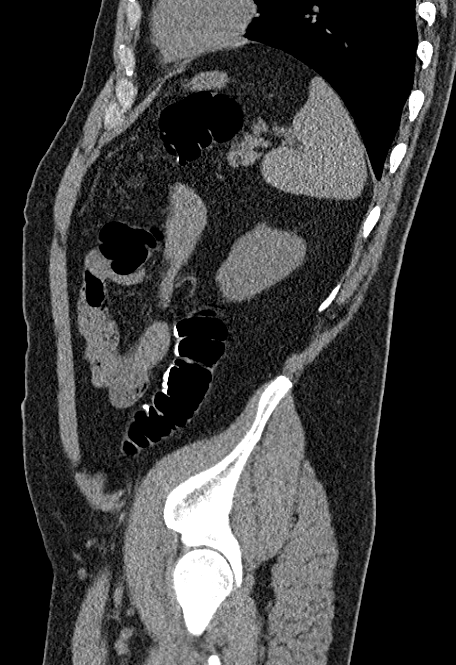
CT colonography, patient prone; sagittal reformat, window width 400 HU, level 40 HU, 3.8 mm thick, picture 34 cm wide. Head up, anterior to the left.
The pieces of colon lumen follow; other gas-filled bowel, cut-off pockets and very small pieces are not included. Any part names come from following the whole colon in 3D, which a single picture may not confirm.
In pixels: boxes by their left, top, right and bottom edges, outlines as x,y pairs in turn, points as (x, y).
The plane lies 9 cm left of the midline. The open lumen of the colon shows in 5 places.
| Part | Place | Width | Content |
| --- | --- | --- | --- |
| transverse colon | (l=100, t=223, r=145, b=272) | 2.3 cm | gas only |
| descending colon near the sigmoid colon | outline (176,361,208,372,209,379,204,391,195,408,190,410,191,414,183,418,182,424,171,420,166,432,157,432,158,437,155,439,139,429,146,440,145,444,140,445,130,433,133,428,138,427,139,416,151,416,150,409,160,418,165,416,155,400,158,394,169,399,172,397,163,392,163,383,165,373,172,365,178,370,181,367,175,365) | 2.7 cm | about 5% fluid, tagged bright, near 710 HU, up to 6 mm deep, fluid at (l=163, t=370, r=170, b=392) |
| transverse colon | (l=141, t=231, r=153, b=245) | 0.4 cm | gas-filled, no fluid |
| splenic flexure | outline (201,94,209,94,212,100,215,97,228,99,236,107,240,120,235,131,222,139,206,127,209,142,203,146,197,139,195,144,198,154,191,159,184,156,181,164,176,145,167,141,167,132,160,126,162,115,170,106,175,105,179,109,181,101) | 2.8 cm | gas-filled, no fluid |
| descending colon | (l=177, t=318, r=225, b=362) | 1.8 cm | gas-filled; some tagged residue lies along the wall |